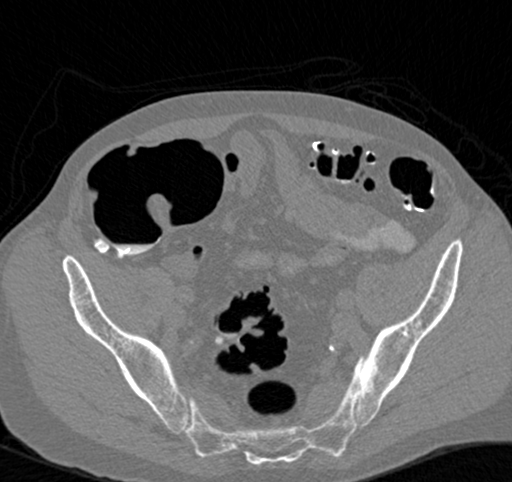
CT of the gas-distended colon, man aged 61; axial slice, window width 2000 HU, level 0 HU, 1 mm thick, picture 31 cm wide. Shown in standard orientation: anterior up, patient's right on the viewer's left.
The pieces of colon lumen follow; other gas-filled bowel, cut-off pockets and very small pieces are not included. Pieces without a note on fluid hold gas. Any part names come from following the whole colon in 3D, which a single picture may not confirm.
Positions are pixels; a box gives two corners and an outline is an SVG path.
Position: supine, as the fluid layers on the back side.
Height: about 9 cm below the iliac crests. 6 separate pieces of colon lumen.
| Part | Side | Place | Width | Content |
| --- | --- | --- | --- | --- |
| cecum | on the patient's right | x1=88 y1=139 x2=222 y2=256 | 3.8 cm | 5% of it is fluid, tagged (660 HU), up to 11 mm deep, fluid at x1=95 y1=239 x2=155 y2=256 |
| sigmoid colon | near the midline | outline M265 286L268 288L264 293L268 298L266 308L282 322L276 334L286 340V347L282 351L284 358L270 368H261L252 361L247 365L249 372L228 371L218 362V356L222 352L229 354L233 345L243 353L246 348L240 339L246 334L261 337L265 331L255 326L264 315L249 314L241 318L240 328L233 331L220 329V316L229 309L234 298L245 300L250 293H262Z | 1.9 cm | gas |
| rectosigmoid region | near the midline | x1=249 y1=382 x2=294 y2=412 | 1.9 cm | gas |
| sigmoid colon | on the patient's left | x1=318 y1=155 x2=331 y2=175 | 0.8 cm | gas |
| sigmoid colon | on the patient's left | outline M356 146L361 148L358 157L357 167L349 182H340L338 181L337 177L339 157H345L347 155L354 157V148Z | 1.2 cm | a trace of fluid |
| sigmoid colon | on the patient's left | x1=390 y1=158 x2=432 y2=208 | 2.0 cm | gas-filled; some tagged residue lies along the wall |